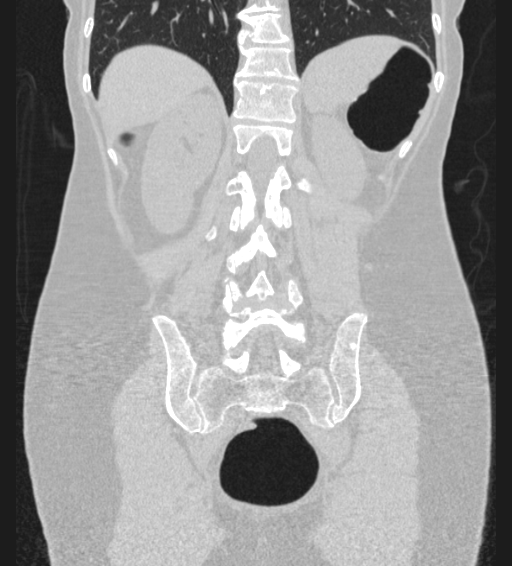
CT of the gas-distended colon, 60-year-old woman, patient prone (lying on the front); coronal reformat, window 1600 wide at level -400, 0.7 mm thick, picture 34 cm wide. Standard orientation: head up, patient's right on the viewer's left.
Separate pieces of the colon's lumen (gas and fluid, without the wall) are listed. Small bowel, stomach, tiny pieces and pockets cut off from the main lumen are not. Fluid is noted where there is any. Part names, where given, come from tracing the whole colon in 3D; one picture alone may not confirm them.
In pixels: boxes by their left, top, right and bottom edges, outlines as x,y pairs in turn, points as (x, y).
The open lumen of the colon shows in 2 places.
1. Rectum near the sigmoid colon, near the midline: (l=221, t=419, r=317, b=504); 5.3 cm wide.
2. Descending colon near the splenic flexure, on the patient's left: outline (402,47,414,51,427,63,430,72,427,96,410,131,398,143,389,150,372,149,354,133,348,112); 3.9 cm wide.